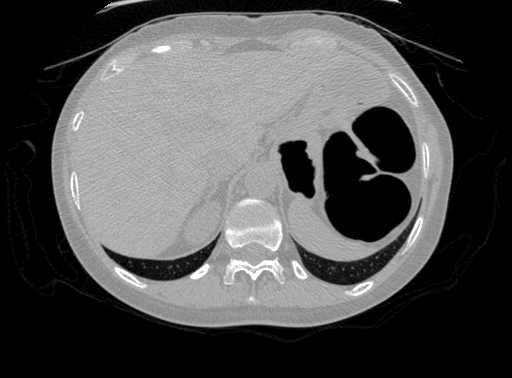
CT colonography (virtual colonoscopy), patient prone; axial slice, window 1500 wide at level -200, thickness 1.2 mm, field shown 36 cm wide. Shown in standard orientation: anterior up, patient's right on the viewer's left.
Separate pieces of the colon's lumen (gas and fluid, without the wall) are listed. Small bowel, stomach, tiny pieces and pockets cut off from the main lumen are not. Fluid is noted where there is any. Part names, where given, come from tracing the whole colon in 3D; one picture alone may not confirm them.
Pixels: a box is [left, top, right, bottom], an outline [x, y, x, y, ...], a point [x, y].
The slice lies about 16 cm above the top of the iliac crests. Colon lumen: 2 pieces.
Descending colon running into the splenic flexure, on the patient's left, at outline [338, 132, 345, 133, 354, 144, 355, 156, 375, 170, 362, 174, 359, 181, 387, 175, 400, 180, 408, 191, 410, 204, 406, 215, 378, 239, 367, 241, 344, 235, 326, 211, 329, 195, 324, 183, 324, 148]: 4.2 cm wide. Splenic flexure, on the patient's left, at [353, 107, 414, 172]: 3.1 cm wide.